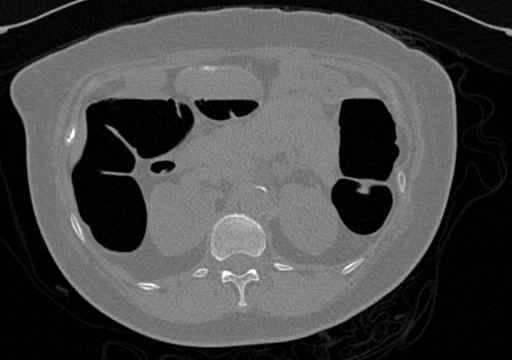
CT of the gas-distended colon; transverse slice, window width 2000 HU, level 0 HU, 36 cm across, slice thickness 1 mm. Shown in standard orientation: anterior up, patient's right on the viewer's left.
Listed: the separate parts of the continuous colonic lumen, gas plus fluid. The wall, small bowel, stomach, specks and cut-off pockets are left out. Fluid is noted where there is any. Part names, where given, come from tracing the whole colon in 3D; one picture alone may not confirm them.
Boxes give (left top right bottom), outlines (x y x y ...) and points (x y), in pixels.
The fluid lies against the front wall of the bowel, so the patient is prone.
The slice lies about 13 cm above the top of the iliac crests. Colon lumen: 4 pieces.
1. Transverse colon running into the right colic (hepatic) flexure, on the patient's right: outline (139 85 166 92 174 102 177 116 182 117 180 106 185 105 193 121 174 146 151 157 139 155 137 148 115 127 103 125 128 149 134 164 128 172 99 172 131 177 140 190 146 214 140 243 132 250 120 251 100 243 82 218 72 173 88 138 88 107 109 100 112 91); 4.3 cm wide; 5% of it is fluid, untagged (20 HU), up to 11 mm deep, fluid at (108 85 169 100).
2. Transverse colon, near the midline: (195 88 257 119); 1.9 cm wide; fluid fills about 40%, not tagged, about 50 HU, up to 10 mm deep, fluid at (197 88 256 101).
3. Descending colon running into the splenic flexure, on the patient's left: (332 179 391 233); 2.8 cm wide.
4. Splenic flexure running into the transverse colon, on the patient's left: (339 90 398 179); 3.9 cm wide; fluid fills about 5%, untagged (90 HU), up to 7 mm deep, fluid at (344 90 378 99).
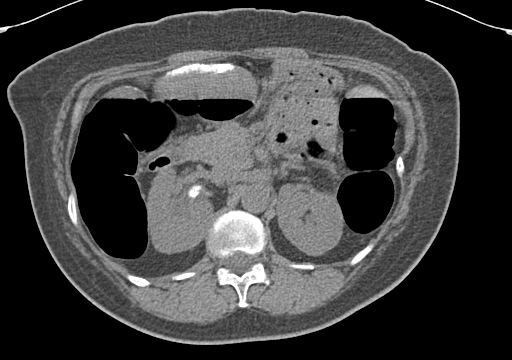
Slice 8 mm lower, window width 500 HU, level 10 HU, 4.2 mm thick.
Colon lumen: 4 pieces.
1. Transverse colon running into the right colic (hepatic) flexure, on the patient's right: outline (122 86 132 86 145 94 151 116 155 105 168 116 164 134 150 148 139 149 127 132 119 132 136 154 134 171 119 173 133 179 145 211 145 246 135 256 111 254 98 243 82 214 72 171 85 120 108 92); 4.2 cm wide; fluid fills about 5%, not tagged, about 30 HU, up to 11 mm deep, fluid at (102 86 147 100).
2. Transverse colon, on the patient's right: outline (166 75 192 81 202 88 245 90 250 96 250 105 232 117 222 119 204 116 200 112 200 102 195 103 195 110 192 112 180 111 170 101 164 101 156 94 157 82); 2.2 cm wide; fluid fills about 60%, untagged (50 HU), up to 20 mm deep, fluid at (155 75 250 102).
3. Descending colon near the splenic flexure, on the patient's left: (338 173 392 231); 3.4 cm wide.
4. Splenic flexure running into the transverse colon, on the patient's left: (340 89 394 167); 2.6 cm wide; about 10% fluid, untagged (90 HU), up to 8 mm deep, fluid at (345 89 385 99).
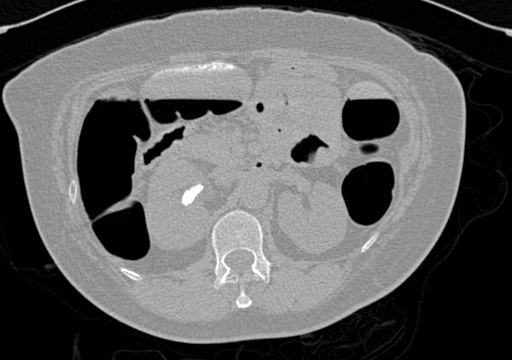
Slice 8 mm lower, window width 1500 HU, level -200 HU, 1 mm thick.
5 separate pieces of colon lumen.
1. Transverse colon running into the right colic (hepatic) flexure, on the patient's right: (78 88 149 219); 4.0 cm wide; about 5% fluid, untagged (20 HU), up to 10 mm deep, fluid at (100 88 133 101).
2. Right colic (hepatic) flexure, on the patient's right: (92 202 149 259); 3.1 cm wide.
3. Transverse colon, on the patient's right: (140 70 242 122); 2.9 cm wide; fluid fills about 60%, not tagged, about 60 HU, up to 22 mm deep, fluid at (140 70 242 101).
4. Transverse colon near the splenic flexure, on the patient's left: (342 82 398 139); 3.6 cm wide; about 25% fluid, untagged (90 HU), up to 13 mm deep, fluid at (345 82 391 100).
5. Descending colon near the splenic flexure, on the patient's left: (342 162 393 224); 3.4 cm wide.